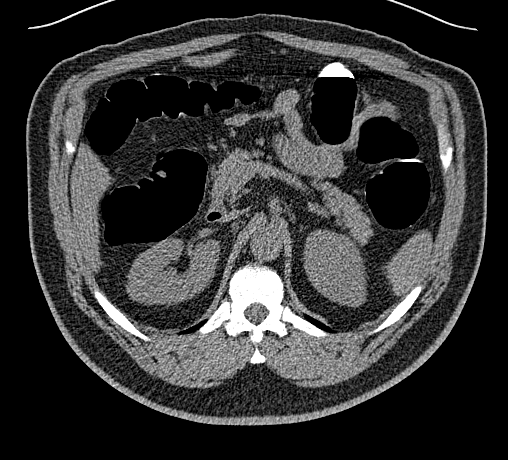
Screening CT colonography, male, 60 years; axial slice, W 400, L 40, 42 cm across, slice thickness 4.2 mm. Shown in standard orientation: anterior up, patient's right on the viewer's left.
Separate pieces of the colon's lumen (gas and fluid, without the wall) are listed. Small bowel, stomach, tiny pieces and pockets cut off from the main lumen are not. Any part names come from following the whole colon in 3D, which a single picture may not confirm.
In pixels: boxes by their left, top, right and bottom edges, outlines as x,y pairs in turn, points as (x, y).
Patient prone (face down): fluid settles along the anterior wall.
Level: about 14 cm above the iliac crests. The open lumen of the colon shows in 5 places.
| Part | Side | Place | Width | Content |
| --- | --- | --- | --- | --- |
| transverse colon | on the patient's right | outline (156,76,182,80,190,91,192,84,207,86,216,94,224,86,238,85,252,90,254,96,243,101,235,95,231,105,217,109,206,100,201,110,193,114,180,110,172,116,161,109,159,114,142,120,136,116,120,144,107,151,99,149,86,130,100,108,100,101,112,104,109,90,124,81,141,83,147,91,146,80) | 3.1 cm | filled with gas |
| transverse colon running into the hepatic flexure | on the patient's right | outline (180,150,199,155,206,166,194,213,159,239,132,240,125,235,121,238,123,242,109,243,105,237,106,200,111,209,115,205,115,190,140,190,142,181,153,183,155,177,173,184,167,171,154,165,168,153) | 4.4 cm | filled with gas |
| transverse colon | on the patient's left | (l=313, t=63, r=355, b=142) | 3.0 cm | fluid fills about 15%, tagged (1440 HU), up to 13 mm deep, fluid at (l=321, t=63, r=353, b=78) |
| splenic flexure running into the transverse colon | on the patient's left | (l=359, t=119, r=416, b=162) | 3.2 cm | filled with gas |
| descending colon running into the splenic flexure | on the patient's left | (l=367, t=163, r=428, b=227) | 4.5 cm | gas, with bright residue at its wall |